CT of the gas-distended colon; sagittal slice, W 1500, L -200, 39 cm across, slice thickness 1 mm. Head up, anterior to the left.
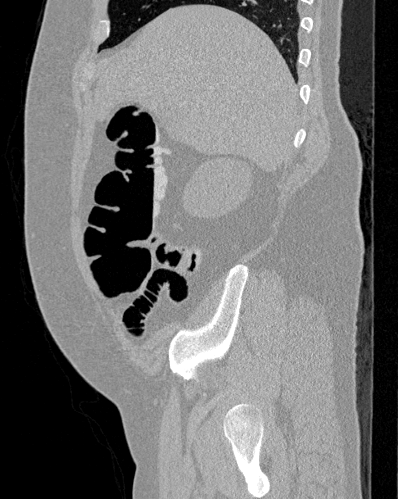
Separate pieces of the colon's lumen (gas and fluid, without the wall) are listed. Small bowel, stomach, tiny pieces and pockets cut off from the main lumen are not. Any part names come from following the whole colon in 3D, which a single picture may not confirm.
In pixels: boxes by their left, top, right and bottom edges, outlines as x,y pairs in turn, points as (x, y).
Position: supine (lying on the back), as the fluid layers on the posterior side.
The plane lies 10 cm right of the midline. One piece of colon lumen.
1. Stretch from the ascending colon to the cecum: outline (125,107,136,108,132,116,147,113,158,130,162,151,157,156,161,161,144,166,162,167,166,182,162,186,163,196,157,201,156,223,147,237,124,244,147,249,149,269,134,290,106,296,91,269,93,261,102,255,88,255,84,239,88,227,106,232,103,226,88,220,94,206,120,210,118,205,95,200,103,177,118,171,128,183,126,174,133,172,127,167,121,169,115,161,117,152,135,151,118,145,128,130,124,129,113,140,106,131,115,114); 4.5 cm wide; about 10% fluid, contrast-tagged, about 230 HU, up to 15 mm deep, fluid at (l=151, t=133, r=162, b=164) and (l=152, t=167, r=166, b=223).